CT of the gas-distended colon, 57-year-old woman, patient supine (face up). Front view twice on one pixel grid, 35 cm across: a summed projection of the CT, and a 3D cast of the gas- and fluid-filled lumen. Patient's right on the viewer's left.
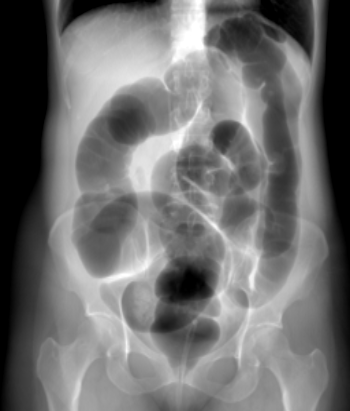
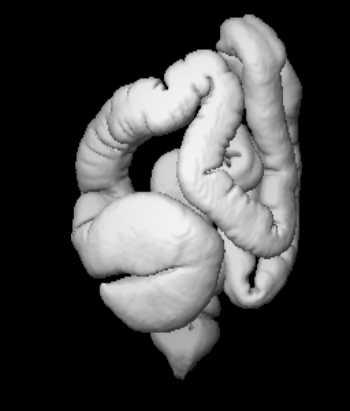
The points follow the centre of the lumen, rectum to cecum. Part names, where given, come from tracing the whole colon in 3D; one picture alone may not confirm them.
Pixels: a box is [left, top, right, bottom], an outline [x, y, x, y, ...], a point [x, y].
Rectum: [177, 370] to [175, 336] to [190, 310] to [186, 292].
Upper rectum or lowest sigmoid colon: [186, 292] to [191, 279] to [209, 262].
Sigmoid colon: [209, 262] to [188, 230] to [177, 197] to [178, 164] to [213, 175] to [248, 175] to [233, 144] to [227, 135] to [250, 161] to [249, 194] to [235, 223] to [237, 260] to [244, 297] to [271, 276].
Sigmoid-descending junction: [271, 276] to [279, 252] to [281, 215] to [282, 196].
Descending colon: [282, 196] to [286, 158] to [281, 119] to [281, 84] to [251, 61] to [245, 54].
Left colic (splenic) flexure: [245, 54] to [238, 34] to [262, 58] to [263, 68].
Transverse colon: [263, 68] to [264, 106] to [274, 142] to [280, 180] to [280, 217] to [265, 241] to [239, 215] to [207, 193] to [195, 159] to [215, 126] to [223, 87] to [194, 76] to [174, 108] to [137, 113].
Hepatic flexure: [137, 113] to [126, 126] to [105, 150].
Ascending colon: [105, 150] to [109, 185] to [111, 218] to [101, 250] to [122, 239] to [155, 230] to [190, 247].
Upper cecum or lowest ascending colon: [190, 247] to [185, 282].
Cecum: [185, 282] to [152, 295].
Centerline length 199 cm. Gas 2,840 mL, fluid 70 mL. Most fluid lies in the ascending colon (30 mL). Widest in the cecum, 5.4 cm. Above the iliac crests, the splenic flexure rises 16 cm and the hepatic flexure 7 cm. The transverse colon reaches down to 4 cm below the iliac crests. A sigmoid loop reaches 6 cm above the iliac crests.